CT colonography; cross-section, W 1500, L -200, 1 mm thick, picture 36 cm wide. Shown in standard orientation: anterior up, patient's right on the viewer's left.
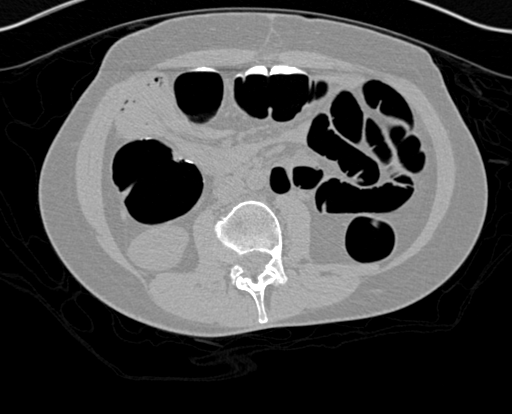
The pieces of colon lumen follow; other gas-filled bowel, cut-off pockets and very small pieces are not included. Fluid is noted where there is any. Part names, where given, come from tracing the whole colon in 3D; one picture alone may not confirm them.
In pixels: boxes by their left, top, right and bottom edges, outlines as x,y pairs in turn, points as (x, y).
Position: prone (lying on the front), as the fluid layers on the anterior side.
The slice lies about 5 cm above the top of the iliac crests. 5 separate pieces of colon lumen.
| Part | Side | Place | Width | Content |
| --- | --- | --- | --- | --- |
| ascending colon near the hepatic flexure | on the patient's right | (l=113, t=140, r=202, b=223) | 4.2 cm | gas |
| transverse colon | on the patient's right | (l=175, t=67, r=222, b=121) | 3.2 cm | about 5% fluid, tagged bright, near 550 HU, up to 4 mm deep, fluid at (l=191, t=67, r=214, b=72) |
| transverse colon | near the midline | (l=235, t=66, r=326, b=120) | 3.2 cm | fluid fills about 15%, contrast-tagged, about 1190 HU, up to 8 mm deep, fluid at (l=239, t=66, r=304, b=77) |
| descending colon | on the patient's left | (l=346, t=217, r=393, b=261) | 2.6 cm | gas |
| transverse colon | on the patient's left | outline (394,127,401,127,403,129,404,134,401,139,402,141,410,136,413,136,418,140,418,151,424,156,422,167,419,170,412,171,408,169,401,161,397,146,390,136,391,129) | 1.5 cm | gas |